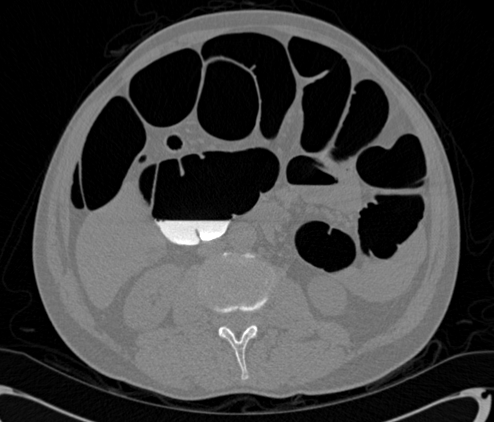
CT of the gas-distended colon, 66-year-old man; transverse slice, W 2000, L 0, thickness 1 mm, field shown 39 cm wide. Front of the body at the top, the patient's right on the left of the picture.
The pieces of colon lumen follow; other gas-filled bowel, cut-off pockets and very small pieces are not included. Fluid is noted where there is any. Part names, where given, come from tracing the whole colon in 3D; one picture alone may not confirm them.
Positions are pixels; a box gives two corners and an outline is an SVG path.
Patient supine (lying on the back): fluid settles along the back wall.
Height: about 5 cm above the iliac crests. 9 separate pieces of colon lumen.
1. Colon, on the patient's right: outline M77 164L78 185L83 204V206L80 208L75 206L71 198L72 186L74 182V173Z; 0.8 cm wide.
2. Colon, on the patient's right: outline M118 96L127 101L141 122L145 140L116 193L102 205L90 209L82 184L83 149L98 116L109 101Z; 4.2 cm wide.
3. Colon, on the patient's right: x1=130 y1=49 x2=201 y2=126; 4.9 cm wide.
4. Colon, on the patient's right: outline M152 165H155V167L149 202L144 197L140 189V177L143 171Z; 1.1 cm wide.
5. Colon, near the midline: x1=152 y1=148 x2=278 y2=245; 5.4 cm wide; 20% of it is fluid, contrast-tagged, about 830 HU, up to 22 mm deep, fluid at x1=155 y1=218 x2=228 y2=245.
6. Colon, near the midline: x1=197 y1=61 x2=258 y2=139; 4.6 cm wide.
7. Colon, on the patient's left: x1=295 y1=221 x2=355 y2=271; 2.8 cm wide.
8. Colon, on the patient's left: x1=356 y1=134 x2=425 y2=187; 3.2 cm wide.
9. Colon, on the patient's left: x1=358 y1=195 x2=423 y2=257; 3.5 cm wide.